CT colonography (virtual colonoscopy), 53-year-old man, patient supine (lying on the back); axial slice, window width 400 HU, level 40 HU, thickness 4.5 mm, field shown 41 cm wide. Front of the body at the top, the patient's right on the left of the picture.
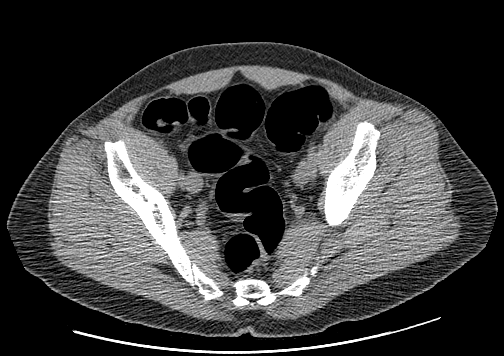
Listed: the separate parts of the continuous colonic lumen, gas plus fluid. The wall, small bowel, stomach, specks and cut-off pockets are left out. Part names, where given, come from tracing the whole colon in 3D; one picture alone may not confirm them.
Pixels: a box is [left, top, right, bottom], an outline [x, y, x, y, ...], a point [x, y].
Level: about 10 cm below the top of the iliac crests. 5 separate pieces of colon lumen.
| Part | Side | Place | Width | Content |
| --- | --- | --- | --- | --- |
| colonic loop | on the patient's right | [190, 136, 238, 171] | 2.8 cm | gas-filled, no fluid |
| colonic loop | near the midline | [216, 86, 263, 135] | 2.9 cm | filled with gas |
| colonic loop | near the midline | outline [254, 161, 264, 167, 267, 179, 247, 184, 240, 192, 245, 195, 267, 187, 276, 193, 281, 204, 283, 225, 279, 238, 270, 249, 265, 247, 259, 234, 245, 227, 245, 219, 254, 214, 252, 210, 225, 210, 216, 198, 217, 184, 222, 177] | 2.5 cm | gas-filled, no fluid |
| colonic loop | near the midline | [226, 236, 257, 269] | 2.2 cm | gas-filled, no fluid |
| colonic loop | on the patient's left | outline [309, 88, 318, 89, 323, 94, 327, 105, 326, 115, 322, 119, 320, 112, 316, 112, 314, 117, 317, 123, 310, 132, 305, 133, 300, 129, 294, 132, 302, 138, 297, 147, 292, 150, 282, 149, 269, 137, 266, 128, 269, 110, 276, 110, 274, 102, 281, 96] | 3.1 cm | filled with gas |
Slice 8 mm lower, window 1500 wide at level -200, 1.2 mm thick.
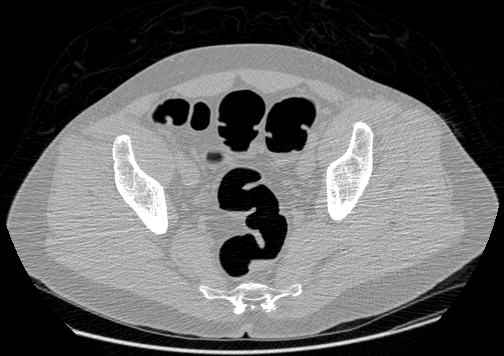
3 separate pieces of colon lumen.
| Part | Side | Place | Width | Content |
| --- | --- | --- | --- | --- |
| colonic loop | near the midline | [218, 90, 264, 150] | 3.2 cm | gas only |
| colonic loop | near the midline | outline [238, 168, 258, 173, 257, 180, 245, 182, 240, 188, 248, 191, 259, 185, 265, 186, 277, 201, 277, 213, 285, 219, 286, 231, 274, 257, 250, 258, 245, 273, 230, 275, 220, 260, 220, 250, 226, 241, 248, 234, 253, 236, 260, 249, 266, 244, 260, 230, 251, 228, 246, 222, 257, 210, 256, 206, 247, 210, 220, 207, 218, 191, 221, 181] | 2.5 cm | filled with gas |
| colonic loop | on the patient's left | [265, 98, 315, 151] | 2.8 cm | gas only |
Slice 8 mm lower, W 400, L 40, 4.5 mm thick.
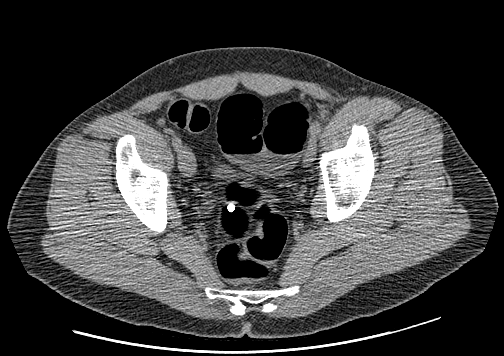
5 separate pieces of colon lumen.
| Part | Side | Place | Width | Content |
| --- | --- | --- | --- | --- |
| colonic loop | near the midline | [218, 96, 261, 164] | 2.9 cm | fluid fills about 15%, untagged (20 HU), up to 11 mm deep, fluid at [225, 151, 257, 164] |
| colonic loop | near the midline | outline [226, 249, 233, 253, 242, 271, 250, 264, 262, 269, 264, 273, 257, 276, 250, 276, 248, 286, 233, 285, 226, 279, 226, 276, 222, 273, 218, 263, 218, 255, 221, 251] | 1.5 cm | about 25% fluid, not tagged, about 40 HU, up to 10 mm deep, fluid at [226, 275, 251, 286] |
| rectum | near the midline | outline [235, 210, 239, 213, 236, 216, 241, 216, 243, 219, 243, 223, 241, 225, 242, 226, 239, 230, 235, 230, 235, 232, 227, 224, 228, 220, 225, 217, 227, 214, 231, 214] | 1.1 cm | gas, with bright residue at its wall |
| colonic loop | near the midline | outline [274, 215, 282, 218, 285, 221, 286, 226, 286, 233, 280, 251, 275, 257, 257, 256, 249, 249, 249, 243, 255, 238, 259, 241, 264, 239, 265, 223, 269, 217] | 1.8 cm | filled with gas |
| colonic loop | on the patient's left | [264, 105, 307, 152] | 2.8 cm | filled with gas |